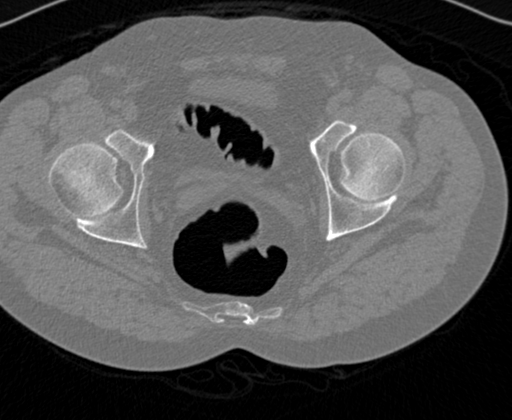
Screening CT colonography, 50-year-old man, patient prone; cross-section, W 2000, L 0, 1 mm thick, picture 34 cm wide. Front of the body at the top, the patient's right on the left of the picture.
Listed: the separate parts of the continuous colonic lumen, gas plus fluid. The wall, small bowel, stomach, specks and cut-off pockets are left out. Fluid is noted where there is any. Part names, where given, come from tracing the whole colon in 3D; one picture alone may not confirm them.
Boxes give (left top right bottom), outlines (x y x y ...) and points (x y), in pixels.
Level: about 14 cm below the iliac crests. The open lumen of the colon shows in 2 places.
Rectum at outline (228 203 246 206 253 212 257 225 248 238 221 244 227 267 255 248 266 259 272 246 286 256 284 269 261 294 208 292 185 281 174 265 174 246 180 233 209 210 216 213): 3.3 cm wide. Sigmoid colon, near the midline, at outline (199 106 207 113 211 106 214 106 234 118 241 119 251 132 256 131 261 137 262 150 267 148 271 150 273 153 271 163 265 167 258 159 251 164 244 157 234 158 233 153 229 152 233 143 229 141 222 148 218 142 221 128 217 123 210 126 209 135 201 134 197 129 196 109): 1.8 cm wide.
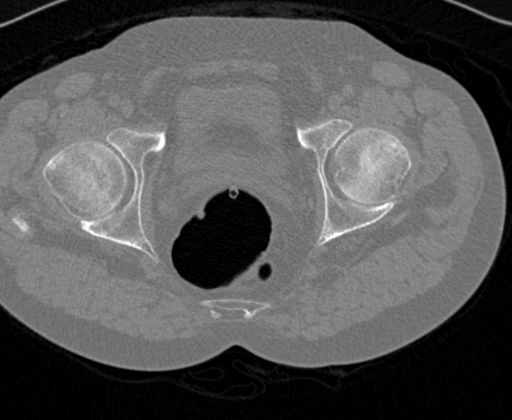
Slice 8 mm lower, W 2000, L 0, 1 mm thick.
Colon lumen: one piece.
Rectum at (172 190 270 288): 4.4 cm wide.
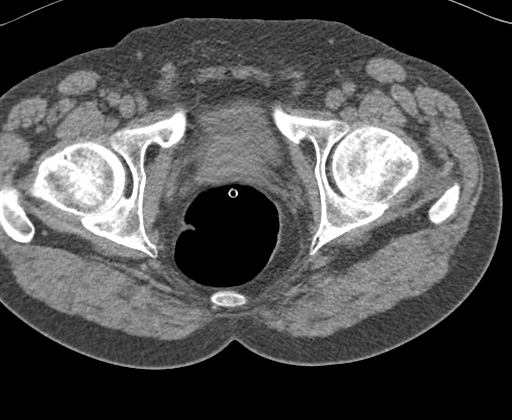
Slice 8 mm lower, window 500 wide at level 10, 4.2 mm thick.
Colon lumen: one piece.
Rectum, near the midline, at (176 187 277 285): 5.0 cm wide.